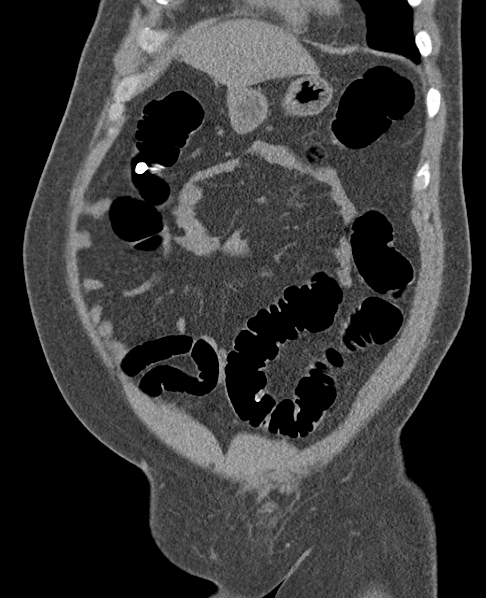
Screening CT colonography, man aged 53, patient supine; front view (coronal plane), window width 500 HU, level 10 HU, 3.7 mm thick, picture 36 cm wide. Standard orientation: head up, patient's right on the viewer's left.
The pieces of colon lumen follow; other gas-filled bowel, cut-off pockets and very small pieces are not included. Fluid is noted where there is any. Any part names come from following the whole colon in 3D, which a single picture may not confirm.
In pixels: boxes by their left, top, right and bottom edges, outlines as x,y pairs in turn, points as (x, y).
The open lumen of the colon shows in 10 places.
| Part | Side | Place | Width | Content |
| --- | --- | --- | --- | --- |
| cecum | on the patient's right | (l=112, t=199, r=159, b=240) | 2.8 cm | gas |
| transverse colon | on the patient's right | outline (179,91,197,106,200,122,184,134,182,145,168,144,177,150,170,165,157,160,161,167,148,171,155,173,166,189,165,197,155,202,146,198,134,181,133,171,142,153,138,144,144,143,137,138,137,133,143,132,138,126,145,122,144,117,150,116,145,111,147,105) | 3.0 cm | fluid fills about 10%, contrast-tagged, about 610 HU, fluid at (l=133, t=160, r=161, b=178) |
| cecum | on the patient's right | (l=139, t=238, r=155, b=246) | 0.5 cm | gas |
| sigmoid colon | near the midline | outline (319,274,340,290,339,301,329,297,325,300,336,308,331,322,316,330,293,325,294,337,274,341,274,355,266,356,261,361,263,365,255,369,262,372,265,381,252,397,256,403,268,397,272,406,258,423,241,417,229,394,226,373,230,353,241,353,235,347,237,338,244,330,258,338,260,333,248,325,251,319,261,311,271,315,272,307,283,313,280,301,285,305,290,302,285,291,290,287,300,290,303,286,311,291,320,281,316,276) | 2.7 cm | gas |
| sigmoid colon near the descending colon | on the patient's left | outline (314,371,331,380,329,382,319,379,318,382,325,388,333,389,334,397,326,408,320,410,315,420,311,419,309,422,311,429,307,429,304,435,301,435,300,430,296,429,296,435,292,435,282,431,279,425,275,429,271,427,272,414,286,400,292,404,292,422,294,424,298,422,298,415,302,407,297,401,300,401,302,397,296,392,296,389,304,379,310,379) | 2.0 cm | gas |
| sigmoid-descending junction | on the patient's left | (l=329, t=352, r=340, b=364) | 0.6 cm | gas |
| splenic flexure running into the transverse colon | on the patient's left | outline (378,68,409,84,412,94,410,107,396,117,385,114,389,124,371,141,359,146,348,145,338,138,333,128,341,100,351,84,366,82,367,74) | 3.5 cm | gas |
| sigmoid-descending junction | on the patient's left | (l=349, t=328, r=362, b=344) | 0.4 cm | gas |
| descending colon | on the patient's left | outline (371,213,382,217,390,227,384,235,391,238,384,245,388,250,392,248,409,265,410,279,402,285,378,290,365,279,356,263,352,244,352,237,356,232,354,225,358,218) | 2.9 cm | gas |
| descending colon near the sigmoid colon | on the patient's left | outline (369,298,388,303,401,316,400,323,393,335,383,337,380,342,376,341,374,332,371,329,365,328,367,340,354,327,352,322,353,317,363,309,365,300) | 2.4 cm | gas |